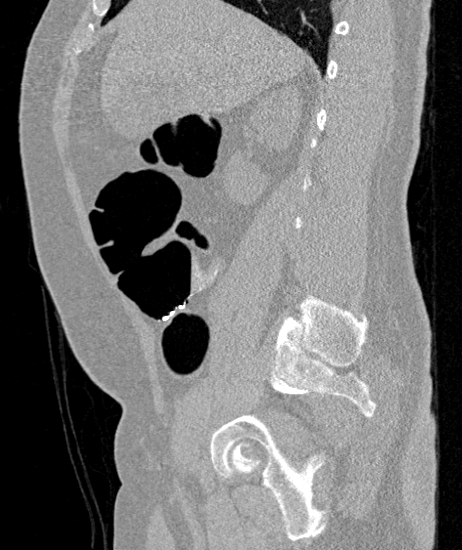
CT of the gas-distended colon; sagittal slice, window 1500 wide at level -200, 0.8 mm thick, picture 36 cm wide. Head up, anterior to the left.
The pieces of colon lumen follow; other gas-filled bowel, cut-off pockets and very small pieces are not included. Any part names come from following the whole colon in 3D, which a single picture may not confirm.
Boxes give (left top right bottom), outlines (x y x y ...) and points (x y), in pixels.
Position: supine (lying on the back), as the fluid layers on the posterior side.
The plane lies 5 cm right of the midline. 4 separate pieces of colon lumen.
Cecum near the ascending colon at outline (146 170 171 179 178 188 180 204 171 224 143 247 140 256 150 256 171 242 179 242 198 263 199 277 210 281 184 298 184 306 177 307 165 320 143 311 119 288 119 277 125 270 112 272 100 252 115 242 110 239 98 244 89 217 93 210 105 210 95 204 109 182 125 172): 5.4 cm wide, about 5% fluid, near 140 HU, fluid at (186 259 210 297) and (161 305 184 319). Transverse colon near the right colic (hepatic) flexure at (141 139 156 162): 1.1 cm wide, gas only. Right colic (hepatic) flexure at (153 115 220 176): 3.5 cm wide, gas only. Sigmoid colon at (162 313 208 373): 3.5 cm wide, filled with gas.